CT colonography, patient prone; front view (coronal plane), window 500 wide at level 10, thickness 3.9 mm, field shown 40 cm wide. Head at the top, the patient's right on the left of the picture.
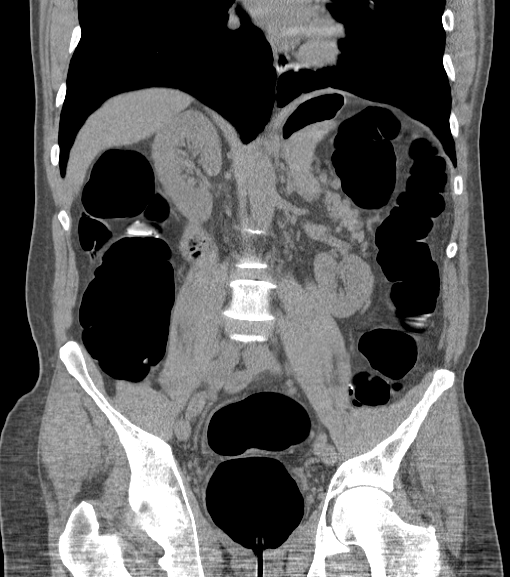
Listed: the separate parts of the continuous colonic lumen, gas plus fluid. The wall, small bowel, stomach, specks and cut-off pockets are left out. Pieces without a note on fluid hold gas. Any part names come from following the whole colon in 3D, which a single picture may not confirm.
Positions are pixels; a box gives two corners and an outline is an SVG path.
Colon lumen: 10 pieces.
1. Stretch from the ascending colon to the cecum, on the patient's right: x1=80 y1=239 x2=173 y2=379; 6.4 cm wide.
2. Right colic (hepatic) flexure, on the patient's right: x1=83 y1=151 x2=152 y2=216; 3.6 cm wide.
3. Ascending colon near the right colic (hepatic) flexure, on the patient's right: x1=127 y1=221 x2=159 y2=236; 1.1 cm wide; filled with fluid, tagged bright, near 480 HU.
4. Transverse colon near the right colic (hepatic) flexure, on the patient's right: x1=147 y1=198 x2=166 y2=218; 1.3 cm wide.
5. Rectum, near the midline: x1=207 y1=458 x2=302 y2=553; 4.6 cm wide.
6. Rectosigmoid region, across the midline: x1=208 y1=394 x2=308 y2=454; 4.2 cm wide.
7. Descending colon running into the splenic flexure, on the patient's left: x1=333 y1=108 x2=397 y2=206; 4.2 cm wide.
8. Junction of the sigmoid and descending colon, on the patient's left: x1=356 y1=374 x2=388 y2=404; 1.6 cm wide.
9. Transverse colon, on the patient's left: x1=359 y1=330 x2=415 y2=377; 3.3 cm wide.
10. Transverse colon near the splenic flexure, on the patient's left: outline M417 141L425 142L424 149L433 152L428 158L443 162L441 188L430 192L441 197L442 208L426 216L431 223L429 229L424 236L412 240L427 247L429 259L436 266L438 285L431 311L405 312L392 296L394 286L405 281L389 279L385 274L378 261L376 236L394 208L401 206L400 196L408 192L418 159L413 154Z; 3.3 cm wide.